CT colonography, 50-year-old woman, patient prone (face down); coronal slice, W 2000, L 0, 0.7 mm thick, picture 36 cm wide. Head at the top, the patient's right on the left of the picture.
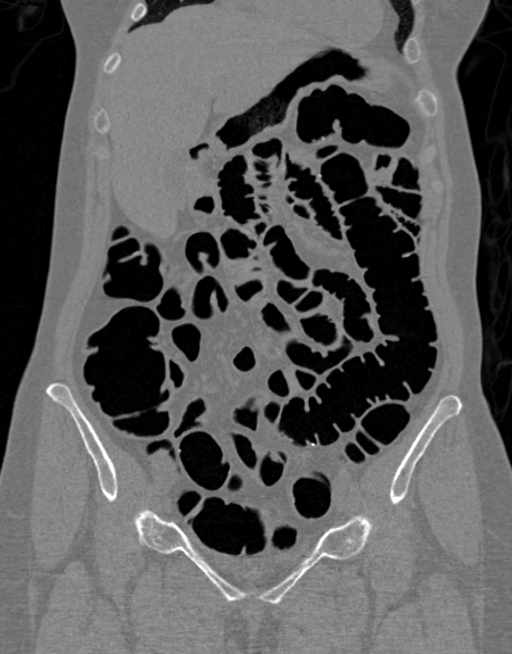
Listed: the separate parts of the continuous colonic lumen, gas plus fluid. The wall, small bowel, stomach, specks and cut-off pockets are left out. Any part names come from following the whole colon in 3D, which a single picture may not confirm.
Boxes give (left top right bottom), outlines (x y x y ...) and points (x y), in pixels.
The open lumen of the colon shows in 16 places.
| Part | Side | Place | Width | Content |
| --- | --- | --- | --- | --- |
| cecum | on the patient's right | (84 306 168 435) | 4.9 cm | no fluid |
| transverse colon running into the right colic (hepatic) flexure | on the patient's right | (104 239 162 300) | 2.5 cm | filled with gas |
| right colic (hepatic) flexure | on the patient's right | (113 227 127 239) | 0.7 cm | gas-filled, no fluid |
| sigmoid colon | on the patient's right | outline (189 491 194 491 199 496 199 498 191 509 185 514 183 514 180 511 178 500 181 496) | 1.1 cm | gas-filled, no fluid |
| sigmoid colon | on the patient's right | (180 432 228 489) | 2.7 cm | gas only |
| sigmoid colon | near the midline | (193 497 264 554) | 3.3 cm | gas-filled, no fluid |
| transverse colon | near the midline | (265 403 278 421) | 0.9 cm | filled with gas |
| sigmoid colon | near the midline | (273 528 295 548) | 1.4 cm | gas-filled, no fluid |
| transverse colon | on the patient's left | outline (362 198 372 198 377 215 390 218 393 233 401 230 412 240 413 249 400 256 417 256 418 273 410 281 421 282 423 308 432 316 435 339 427 344 436 350 435 360 417 393 403 380 406 399 387 393 382 399 375 395 374 402 366 397 370 405 360 415 349 413 350 429 342 431 333 422 335 440 321 444 315 431 315 443 305 438 303 445 280 429 289 401 302 399 308 413 309 398 322 403 316 390 322 383 331 388 327 378 334 370 343 372 342 365 354 357 364 364 366 353 384 366 376 348 400 339 380 328 376 289 365 280 368 267 359 265 347 237 352 225 340 212) | 3.2 cm | no fluid |
| sigmoid colon | on the patient's left | (293 475 329 517) | 2.4 cm | no fluid |
| splenic flexure | on the patient's left | outline (330 85 339 86 346 94 356 94 371 107 386 108 404 119 408 133 401 145 375 145 364 138 348 141 342 137 343 127 337 117 331 123 333 131 310 141 302 140 297 131 300 102 314 90 323 92) | 2.6 cm | no fluid |
| transverse colon near the splenic flexure | on the patient's left | (317 146 336 157) | 0.6 cm | filled with gas |
| transverse colon near the splenic flexure | on the patient's left | (321 154 366 203) | 2.5 cm | gas-filled, no fluid |
| sigmoid colon | on the patient's left | (346 444 363 461) | 0.8 cm | no fluid |
| sigmoid colon | on the patient's left | (356 432 377 453) | 0.7 cm | gas only |
| sigmoid colon | on the patient's left | (362 404 408 444) | 2.4 cm | no fluid |